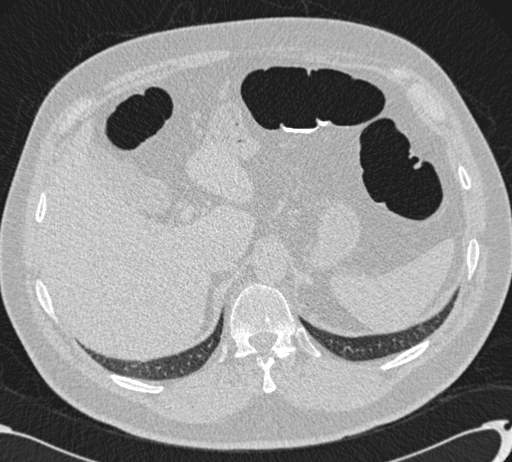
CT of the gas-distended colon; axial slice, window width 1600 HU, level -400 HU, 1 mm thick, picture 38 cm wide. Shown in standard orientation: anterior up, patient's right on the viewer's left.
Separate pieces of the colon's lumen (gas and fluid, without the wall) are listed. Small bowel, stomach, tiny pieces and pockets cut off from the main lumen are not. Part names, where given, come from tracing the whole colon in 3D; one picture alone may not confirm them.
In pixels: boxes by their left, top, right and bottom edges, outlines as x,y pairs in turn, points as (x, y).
The fluid lies against the back wall of the bowel, so the patient is supine (face up).
Height: about 19 cm above the top of the iliac crests. The open lumen of the colon shows in 3 places.
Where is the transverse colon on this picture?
On the patient's left, (l=241, t=67, r=384, b=132), 4.1 cm wide, under 5% fluid, tagged (900 HU), up to 6 mm deep, fluid at (l=283, t=125, r=315, b=132).
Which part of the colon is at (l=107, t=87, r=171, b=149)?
Right colic (hepatic) flexure, 3.1 cm wide, filled with gas.
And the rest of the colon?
Left colic (splenic) flexure, on the patient's left, outline (381,119,391,120,406,138,407,157,417,158,412,168,419,169,427,162,437,177,441,199,424,218,410,218,391,210,385,201,374,200,365,185,360,137,370,124), 3.7 cm wide, no fluid.